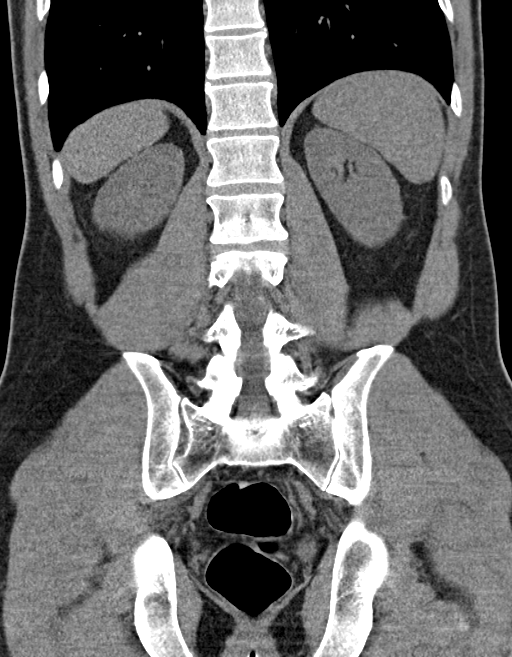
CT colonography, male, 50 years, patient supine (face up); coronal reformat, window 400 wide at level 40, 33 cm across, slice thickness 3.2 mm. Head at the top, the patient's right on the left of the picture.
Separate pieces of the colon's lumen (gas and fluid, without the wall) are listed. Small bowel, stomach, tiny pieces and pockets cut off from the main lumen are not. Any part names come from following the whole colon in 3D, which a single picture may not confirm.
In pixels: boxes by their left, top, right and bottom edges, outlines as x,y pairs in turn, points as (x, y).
The open lumen of the colon shows in 2 places.
| Part | Side | Place | Width | Content |
| --- | --- | --- | --- | --- |
| rectum | near the midline | (l=207, t=548, r=289, b=611) | 3.5 cm | gas-filled, no fluid |
| rectosigmoid region | near the midline | (l=209, t=485, r=289, b=535) | 3.2 cm | filled with gas |